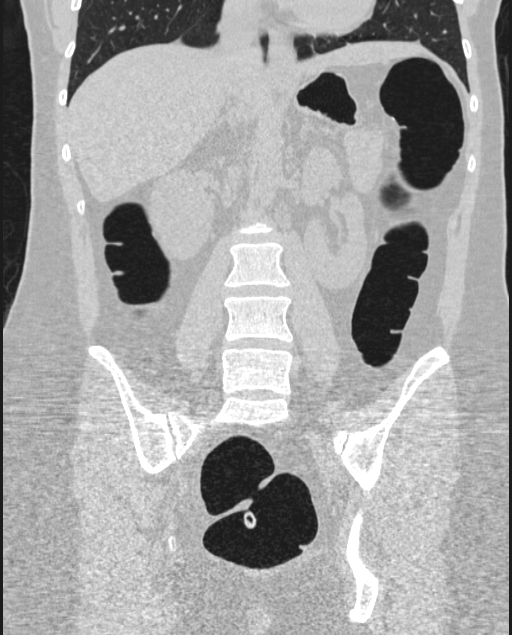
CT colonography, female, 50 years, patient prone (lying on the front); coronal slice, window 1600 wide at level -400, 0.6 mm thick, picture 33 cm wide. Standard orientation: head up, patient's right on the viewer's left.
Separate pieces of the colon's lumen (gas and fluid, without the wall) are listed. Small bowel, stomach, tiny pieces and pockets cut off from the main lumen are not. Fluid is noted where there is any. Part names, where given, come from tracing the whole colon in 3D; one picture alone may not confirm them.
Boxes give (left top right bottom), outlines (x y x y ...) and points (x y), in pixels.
The open lumen of the colon shows in 4 places.
1. Hepatic flexure running into the ascending colon, on the patient's right: (104 203 168 304); 2.8 cm wide.
2. Rectum near the sigmoid colon, across the midline: (201 436 316 567); 3.7 cm wide.
3. Descending colon, on the patient's left: outline (410 224 417 224 426 234 427 246 421 250 426 255 425 267 418 276 406 276 417 282 417 292 403 327 389 329 390 334 400 334 396 349 385 363 372 365 365 362 353 338 354 309 376 250 388 243 386 234); 3.3 cm wide.
4. Descending colon running into the left colic (splenic) flexure, on the patient's left: (380 58 463 188); 4.2 cm wide.